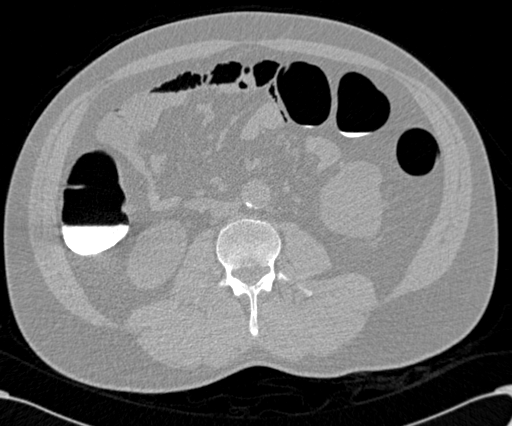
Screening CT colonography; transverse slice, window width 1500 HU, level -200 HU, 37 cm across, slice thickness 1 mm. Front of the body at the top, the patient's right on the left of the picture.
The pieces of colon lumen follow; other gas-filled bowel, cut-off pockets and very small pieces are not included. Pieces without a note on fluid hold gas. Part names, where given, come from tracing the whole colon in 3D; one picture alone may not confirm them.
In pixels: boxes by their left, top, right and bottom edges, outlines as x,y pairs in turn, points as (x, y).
The fluid lies against the back wall of the bowel, so the patient is supine (lying on the back).
Height: about 4 cm above the iliac crests. The open lumen of the colon shows in 4 places.
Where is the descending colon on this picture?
On the patient's left, (l=397, t=129, r=438, b=174), 2.8 cm wide.
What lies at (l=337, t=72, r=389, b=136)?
Transverse colon, 3.4 cm wide, about 5% fluid, tagged (960 HU), up to 4 mm deep, fluid at (l=342, t=131, r=365, b=136).
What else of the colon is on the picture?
Ascending colon near the cecum, on the patient's right, (l=63, t=152, r=127, b=254), 4.1 cm wide, fluid fills about 30%, contrast-tagged, about 1990 HU, up to 24 mm deep, fluid at (l=65, t=222, r=127, b=254).
Transverse colon, on the patient's left, (l=277, t=62, r=330, b=124), 3.4 cm wide.